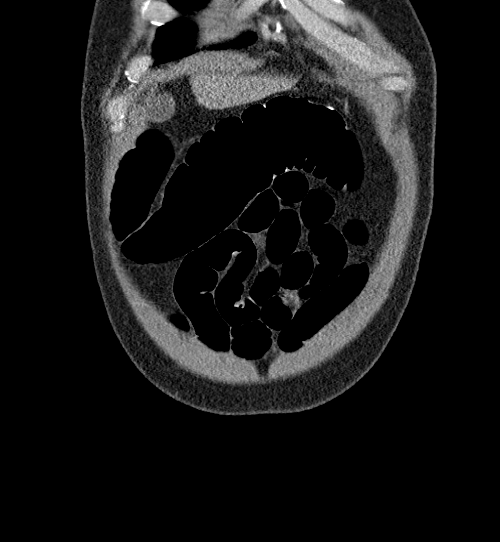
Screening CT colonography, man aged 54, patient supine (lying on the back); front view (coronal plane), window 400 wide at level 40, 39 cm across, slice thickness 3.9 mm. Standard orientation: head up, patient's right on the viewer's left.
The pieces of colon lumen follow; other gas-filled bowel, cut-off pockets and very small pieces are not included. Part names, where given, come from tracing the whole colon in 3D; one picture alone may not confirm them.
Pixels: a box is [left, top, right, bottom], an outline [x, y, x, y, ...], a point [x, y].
Colon lumen: 2 pieces.
| Part | Side | Place | Width | Content |
| --- | --- | --- | --- | --- |
| transverse colon running into the hepatic flexure | on the patient's right | outline [148, 134, 155, 134, 164, 140, 169, 160, 143, 219, 120, 238, 112, 219, 117, 176, 125, 157, 140, 148, 140, 141] | 3.2 cm | filled with gas |
| transverse colon | across the midline | outline [278, 97, 303, 99, 340, 118, 358, 154, 359, 169, 354, 179, 350, 177, 335, 185, 328, 178, 329, 172, 324, 176, 315, 173, 316, 162, 310, 170, 305, 169, 309, 158, 305, 155, 299, 168, 293, 163, 290, 168, 286, 164, 278, 173, 272, 171, 268, 184, 255, 192, 222, 229, 193, 248, 156, 261, 129, 257, 123, 244, 142, 231, 163, 207, 167, 186, 178, 168, 190, 167, 187, 157, 193, 145, 202, 145, 202, 138, 208, 132, 215, 133, 221, 121, 234, 118, 242, 125, 247, 110, 256, 106, 266, 110, 268, 102] | 5.7 cm | gas only |